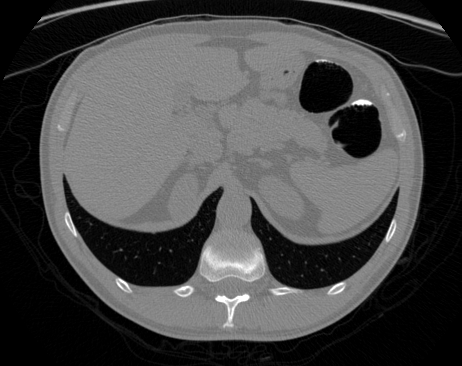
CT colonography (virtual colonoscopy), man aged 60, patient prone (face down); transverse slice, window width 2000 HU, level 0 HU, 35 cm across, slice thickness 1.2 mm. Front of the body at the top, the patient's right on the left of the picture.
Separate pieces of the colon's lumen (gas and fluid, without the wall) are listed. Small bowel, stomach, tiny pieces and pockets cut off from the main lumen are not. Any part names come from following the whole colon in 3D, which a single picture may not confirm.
In pixels: boxes by their left, top, right and bottom edges, outlines as x,y pairs in turn, points as (x, y).
Level: about 14 cm above the iliac crests. 2 separate pieces of colon lumen.
1. Colonic loop, on the patient's left: (l=300, t=62, r=352, b=112); 3.4 cm wide; gas-filled, no fluid.
2. Colonic loop, on the patient's left: (l=329, t=99, r=380, b=157); 3.1 cm wide; about 5% fluid, contrast-tagged, about 1100 HU, up to 6 mm deep, fluid at (l=352, t=99, r=372, b=106).
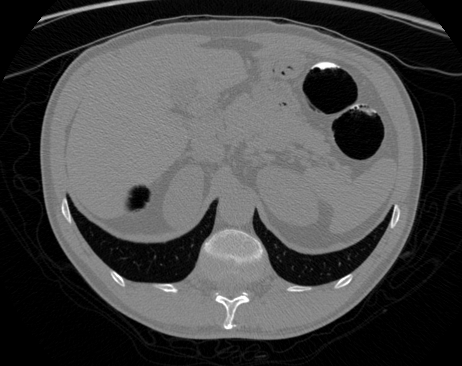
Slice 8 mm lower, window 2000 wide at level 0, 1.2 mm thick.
Colon lumen: 3 pieces.
1. Colonic loop, on the patient's right: (l=130, t=188, r=148, b=208); 1.1 cm wide; gas-filled, no fluid.
2. Colonic loop, on the patient's left: (l=303, t=62, r=356, b=113); 3.4 cm wide; 10% of it is fluid, contrast-tagged, about 1070 HU, up to 7 mm deep, fluid at (l=313, t=62, r=339, b=70).
3. Colonic loop, on the patient's left: (l=332, t=110, r=383, b=159); 3.3 cm wide; filled with gas.
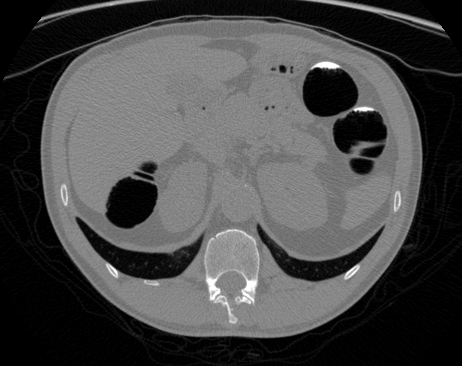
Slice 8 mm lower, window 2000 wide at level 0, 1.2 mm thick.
The open lumen of the colon shows in 5 places.
1. Colonic loop, on the patient's right: (l=106, t=177, r=156, b=227); 3.3 cm wide; gas-filled, no fluid.
2. Colonic loop, on the patient's left: (l=303, t=61, r=357, b=115); 3.4 cm wide; fluid fills about 10%, contrast-tagged, about 1160 HU, up to 8 mm deep, fluid at (l=312, t=61, r=339, b=70).
3. Colonic loop, on the patient's left: outline (362,106,372,108,375,112,373,113,380,116,381,122,385,127,385,137,379,140,355,140,354,144,351,143,346,152,343,151,336,144,334,125,337,120,341,121,347,115,353,115,354,109); 2.4 cm wide; fluid fills about 10%, tagged (860 HU), up to 6 mm deep, fluid at (l=354, t=106, r=373, b=113).
4. Colonic loop, on the patient's left: (l=351, t=159, r=371, b=173); 1.0 cm wide; gas-filled, no fluid.
5. Colonic loop, on the patient's left: (l=363, t=146, r=383, b=156); 0.7 cm wide; gas-filled, no fluid.